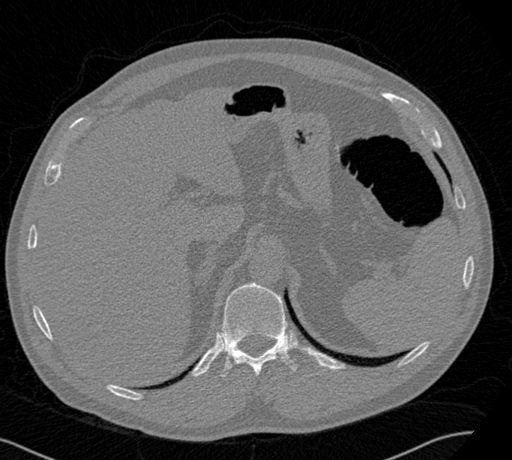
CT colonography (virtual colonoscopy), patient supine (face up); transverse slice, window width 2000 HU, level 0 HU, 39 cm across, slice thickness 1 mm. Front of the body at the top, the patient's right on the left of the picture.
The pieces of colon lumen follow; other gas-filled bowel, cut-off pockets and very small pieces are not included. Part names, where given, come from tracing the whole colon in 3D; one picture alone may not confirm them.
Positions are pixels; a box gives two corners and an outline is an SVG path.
Level: about 16 cm above the iliac crests. The open lumen of the colon shows in one place.
1. Left colic (splenic) flexure running into the transverse colon, on the patient's left: outline M379 136L401 140L411 153L421 157L441 194L438 216L425 224L405 226L404 220H395L386 212L372 191L374 183L365 186L357 178L358 170L351 172V162L343 164L345 148L357 140Z; 4.5 cm wide; gas only.